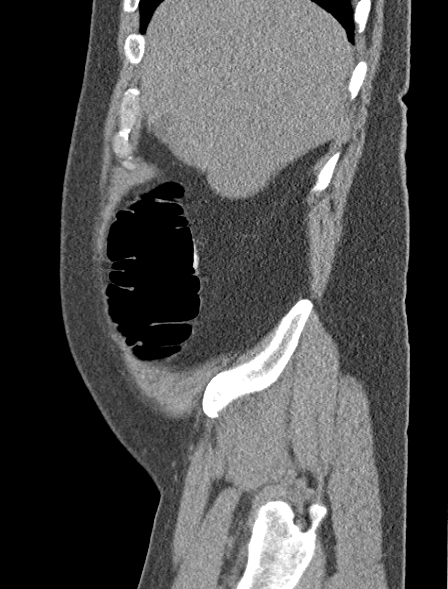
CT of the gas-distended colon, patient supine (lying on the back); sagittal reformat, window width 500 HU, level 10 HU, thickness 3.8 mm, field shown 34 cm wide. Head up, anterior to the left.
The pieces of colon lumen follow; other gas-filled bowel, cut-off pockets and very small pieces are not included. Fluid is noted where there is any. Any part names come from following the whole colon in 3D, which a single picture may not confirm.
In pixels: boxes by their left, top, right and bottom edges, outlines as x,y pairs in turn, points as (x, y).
The plane lies 13 cm right of the midline. Colon lumen: 2 pieces.
| Part | Place | Width | Content |
| --- | --- | --- | --- |
| cecum near the ascending colon | (l=108, t=201, r=199, b=356) | 4.4 cm | under 5% fluid, up to 6 mm deep, fluid at (l=191, t=253, r=198, b=269) |
| ascending colon near the hepatic flexure | (l=154, t=186, r=180, b=198) | 0.8 cm | gas |